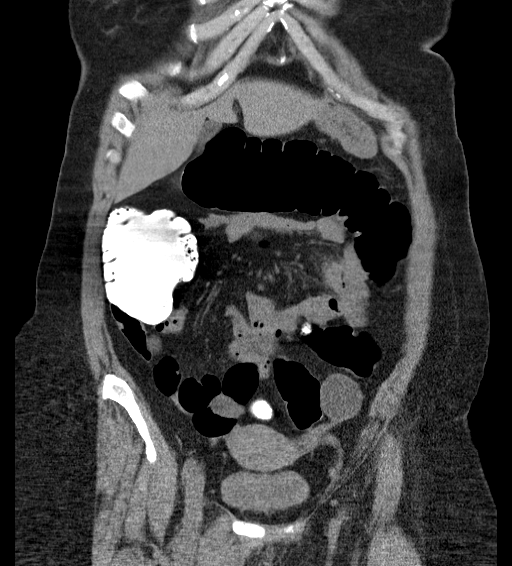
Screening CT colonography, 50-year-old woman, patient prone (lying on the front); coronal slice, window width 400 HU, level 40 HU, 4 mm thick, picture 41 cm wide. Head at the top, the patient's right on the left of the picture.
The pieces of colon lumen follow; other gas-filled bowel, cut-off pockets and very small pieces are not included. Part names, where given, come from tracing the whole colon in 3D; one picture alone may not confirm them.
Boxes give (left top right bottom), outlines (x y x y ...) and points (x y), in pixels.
5 separate pieces of colon lumen.
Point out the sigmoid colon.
Near the midline, (254 403 269 417), 1.0 cm wide, filled with fluid, contrast-tagged, about 1320 HU; on the patient's left, outline (280 361 301 366 318 383 317 405 320 414 318 418 303 427 300 427 291 416 288 406 290 400 283 397 280 389 276 369 276 364), 2.5 cm wide, filled with gas.
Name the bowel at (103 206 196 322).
Cecum, 6.5 cm wide, fluid-filled, almost no gas, tagged bright, near 700 HU.
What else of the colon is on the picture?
Transverse colon near the hepatic flexure, across the midline, outline (231 129 242 133 243 150 250 138 259 141 260 154 265 141 279 142 281 153 287 143 305 141 313 144 315 157 320 152 327 153 350 166 353 176 370 176 375 190 387 196 386 205 399 205 408 219 407 242 391 262 389 272 379 277 374 268 366 266 357 246 357 238 364 231 348 225 351 216 342 213 341 206 327 214 322 206 315 214 297 207 253 211 206 206 190 197 183 188 187 167 202 157 217 137), 4.9 cm wide, gas only.
Junction of the sigmoid and descending colon, on the patient's left, outline (306 327 314 331 335 331 348 328 351 330 350 336 354 340 367 341 375 348 376 353 369 364 368 373 361 374 349 366 337 364 322 355 315 346 313 339 315 334 302 331), 2.5 cm wide, a trace of fluid.